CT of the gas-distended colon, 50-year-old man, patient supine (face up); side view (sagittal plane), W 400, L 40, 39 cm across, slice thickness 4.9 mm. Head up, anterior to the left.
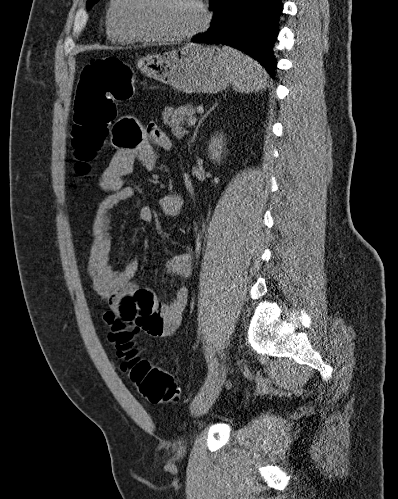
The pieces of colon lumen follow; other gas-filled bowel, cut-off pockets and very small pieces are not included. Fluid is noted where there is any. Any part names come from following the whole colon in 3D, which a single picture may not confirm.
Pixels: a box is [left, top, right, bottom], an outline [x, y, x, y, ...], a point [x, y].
The plane lies 4 cm left of the midline. 7 separate pieces of colon lumen.
| Part | Place | Width |
| --- | --- | --- |
| transverse colon near the splenic flexure | outline [109, 58, 116, 59, 128, 69, 131, 94, 117, 98, 109, 89, 106, 90, 103, 95, 111, 101, 108, 104, 114, 106, 114, 115, 104, 123, 105, 132, 96, 148, 77, 148, 73, 141, 85, 138, 72, 134, 74, 125, 89, 128, 74, 119, 79, 115, 75, 110, 75, 102, 81, 76, 87, 67, 97, 61, 106, 65] | 3.1 cm |
| transverse colon | [78, 152, 91, 159] | 0.7 cm |
| junction of the sigmoid and descending colon | [105, 312, 112, 322] | 0.7 cm |
| sigmoid colon | [109, 333, 130, 341] | 0.9 cm |
| sigmoid colon | outline [141, 361, 146, 362, 148, 369, 137, 381, 136, 379, 131, 378, 131, 372] | 1.1 cm |
| sigmoid colon | [140, 370, 156, 392] | 0.7 cm |
| sigmoid colon | outline [164, 374, 169, 376, 170, 380, 168, 380, 164, 384, 160, 396, 156, 399, 156, 402, 154, 402, 150, 400, 153, 395, 153, 388, 157, 381] | 1.0 cm |